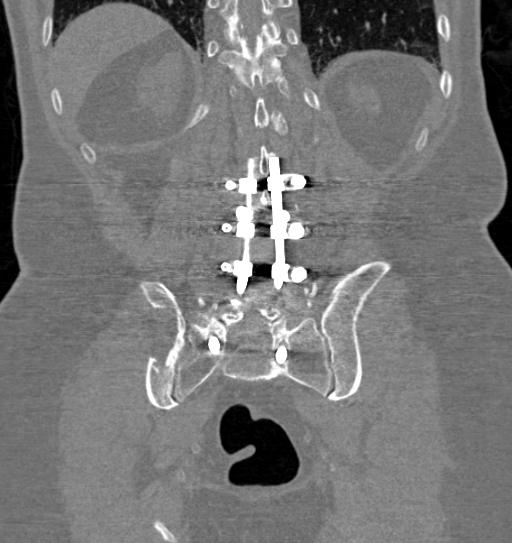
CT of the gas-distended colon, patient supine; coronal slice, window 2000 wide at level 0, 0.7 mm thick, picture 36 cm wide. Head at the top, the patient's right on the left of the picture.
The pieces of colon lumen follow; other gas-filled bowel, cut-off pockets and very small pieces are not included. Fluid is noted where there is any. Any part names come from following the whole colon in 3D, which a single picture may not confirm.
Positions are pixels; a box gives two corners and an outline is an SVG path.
Colon lumen: one piece.
| Part | Side | Place | Width |
| --- | --- | --- | --- |
| rectum near the sigmoid colon | near the midline | x1=220 y1=405 x2=298 y2=485 | 3.1 cm |